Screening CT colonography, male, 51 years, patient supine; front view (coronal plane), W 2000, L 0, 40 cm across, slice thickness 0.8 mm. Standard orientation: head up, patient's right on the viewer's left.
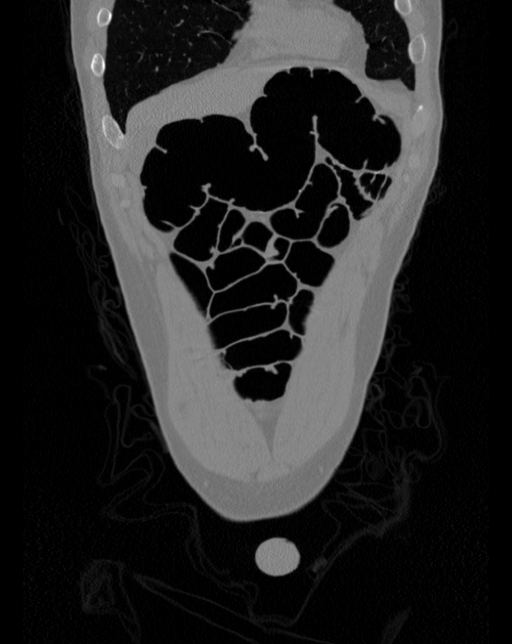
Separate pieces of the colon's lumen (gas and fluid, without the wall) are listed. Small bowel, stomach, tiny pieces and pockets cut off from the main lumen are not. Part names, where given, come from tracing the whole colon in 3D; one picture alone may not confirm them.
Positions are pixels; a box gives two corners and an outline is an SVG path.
The open lumen of the colon shows in one place.
1. Transverse colon running into the hepatic flexure, across the midline: outline M293 68H306L311 78L314 70L338 72L355 85L360 95L354 101H369L371 120L384 125L383 116L392 122L399 136L397 157L380 169L367 168V158L360 168L347 166L319 142L314 114L308 131L313 162L292 200L268 210L249 209L233 204V197L210 194L208 181L200 185L203 202L188 206L193 212L186 222L161 219L171 228L155 226L144 208L147 186L141 173L153 148L168 152L157 143L160 130L183 120L202 123L212 115L235 118L252 138L248 150L256 148L267 161L251 125L252 106L268 95L264 88L276 74Z; 5.0 cm wide; filled with gas.